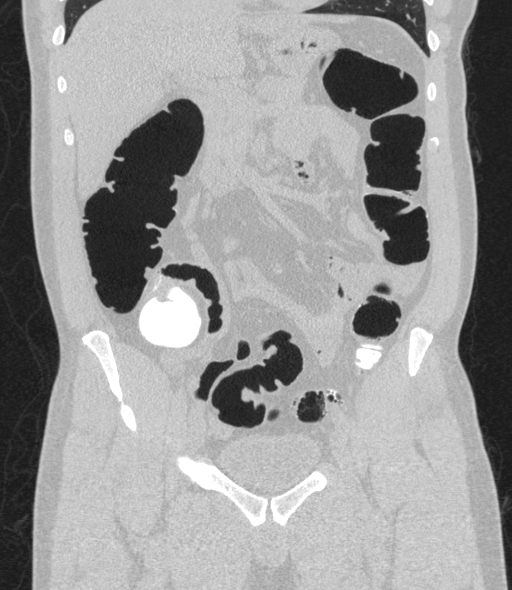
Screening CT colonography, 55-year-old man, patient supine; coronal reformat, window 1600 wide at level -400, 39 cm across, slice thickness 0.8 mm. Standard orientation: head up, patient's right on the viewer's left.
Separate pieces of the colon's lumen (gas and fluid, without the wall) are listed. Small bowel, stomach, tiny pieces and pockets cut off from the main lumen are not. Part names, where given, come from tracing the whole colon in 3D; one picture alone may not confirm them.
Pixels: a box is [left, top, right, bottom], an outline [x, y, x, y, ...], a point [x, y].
9 separate pieces of colon lumen.
Ascending colon near the cecum, on the patient's right, at outline [181, 99, 201, 115, 201, 143, 188, 170, 172, 175, 172, 218, 164, 227, 144, 224, 159, 233, 149, 247, 159, 247, 160, 257, 144, 267, 135, 304, 120, 312, 98, 294, 86, 248, 85, 208, 100, 189, 115, 191, 116, 181, 106, 175, 113, 160, 124, 161, 115, 155, 124, 139, 162, 111, 171, 114, 169, 105]: 4.8 cm wide, filled with gas. Cecum, on the patient's right, at [140, 299, 199, 346]: 3.5 cm wide, fluid-filled, almost no gas, tagged bright, near 790 HU. Sigmoid colon, near the midline, at outline [280, 331, 289, 335, 288, 343, 298, 349, 300, 370, 288, 384, 275, 377, 273, 384, 276, 387, 271, 390, 260, 383, 257, 390, 244, 384, 240, 390, 240, 400, 251, 402, 254, 410, 262, 405, 262, 419, 251, 426, 225, 422, 219, 417, 219, 408, 213, 404, 215, 389, 230, 375, 257, 365, 264, 367, 267, 364, 264, 360, 270, 359, 278, 351, 278, 347, 272, 343, 265, 348, 265, 342]: 2.2 cm wide, filled with gas. Sigmoid colon, on the patient's left, at outline [329, 391, 338, 393, 341, 398, 339, 404, 325, 406, 323, 408, 325, 411, 324, 414, 318, 416, 315, 420, 303, 420, 300, 418, 299, 415, 301, 413, 298, 413, 298, 410, 303, 398, 299, 396, 300, 395, 305, 395, 307, 393, 309, 394, 311, 392, 319, 395, 320, 392, 323, 393]: 1.8 cm wide, both gas and fluid. Splenic flexure running into the transverse colon, on the patient's left, at outline [340, 49, 395, 67, 401, 79, 404, 74, 409, 75, 416, 85, 416, 94, 406, 103, 371, 118, 357, 114, 355, 106, 350, 110, 340, 107, 333, 101, 323, 79]: 4.1 cm wide, gas-filled, no fluid. Junction of the sigmoid and descending colon, on the patient's left, at [353, 296, 399, 336]: 2.6 cm wide, filled with gas. Sigmoid colon near the descending colon, on the patient's left, at [356, 345, 381, 368]: 1.6 cm wide, filled with fluid, tagged (810 HU). Descending colon near the splenic flexure, on the patient's left, at [365, 115, 424, 190]: 3.5 cm wide, gas-filled, no fluid. Descending colon, on the patient's left, at outline [366, 195, 394, 197, 408, 203, 396, 215, 408, 214, 418, 207, 423, 210, 427, 234, 425, 240, 428, 242, 423, 259, 399, 264, 385, 256, 384, 242, 391, 238, 383, 227, 381, 229, 376, 226, 376, 221, 369, 215, 365, 204]: 2.8 cm wide, no fluid.